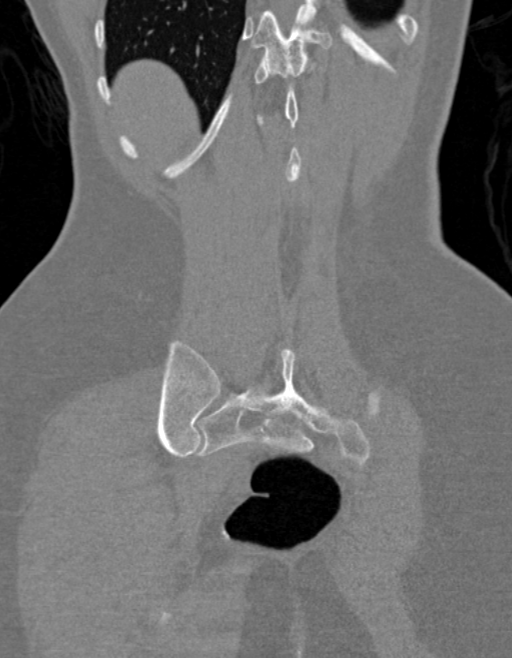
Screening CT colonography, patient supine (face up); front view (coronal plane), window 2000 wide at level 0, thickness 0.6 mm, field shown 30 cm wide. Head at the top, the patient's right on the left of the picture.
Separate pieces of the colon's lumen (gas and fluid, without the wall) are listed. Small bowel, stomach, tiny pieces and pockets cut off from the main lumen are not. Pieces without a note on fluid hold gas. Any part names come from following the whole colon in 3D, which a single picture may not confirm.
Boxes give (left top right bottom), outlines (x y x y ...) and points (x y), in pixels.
One piece of colon lumen.
1. Colonic loop, near the midline: (226 459 339 548); 3.9 cm wide.